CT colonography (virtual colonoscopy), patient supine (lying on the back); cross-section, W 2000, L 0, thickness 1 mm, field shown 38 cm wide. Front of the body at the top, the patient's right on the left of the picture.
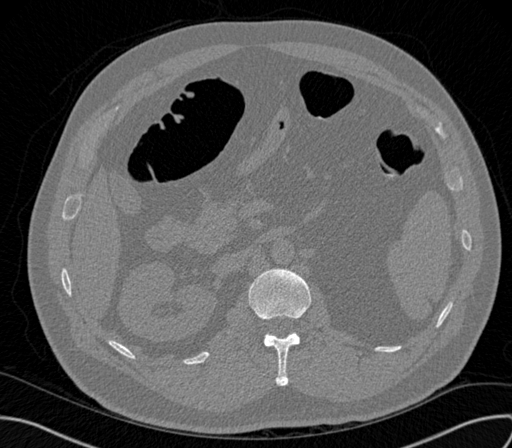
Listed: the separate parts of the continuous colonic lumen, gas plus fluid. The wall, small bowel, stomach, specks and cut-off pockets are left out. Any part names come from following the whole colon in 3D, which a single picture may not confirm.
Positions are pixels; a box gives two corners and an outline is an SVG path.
Level: about 11 cm above the top of the iliac crests. 3 separate pieces of colon lumen.
1. Transverse colon running into the right colic (hepatic) flexure, on the patient's right: outline M207 79L232 86L243 99L241 116L222 149L204 165L176 179L159 181L147 161L151 179L134 178L128 163L142 136L156 124L164 130L162 118L166 114L179 124L185 117L172 111L173 103L183 100L181 94L193 98L195 93L186 87Z; 3.9 cm wide; gas-filled, no fluid.
2. Transverse colon, on the patient's left: x1=300 y1=72 x2=353 y2=117; 3.0 cm wide; gas-filled, no fluid.
3. Descending colon near the left colic (splenic) flexure, on the patient's left: outline M385 131H389L391 137L399 135L407 137L412 149L414 151L419 150L423 153L420 161L410 164L401 173L387 164L377 146L378 138Z; 2.3 cm wide; filled with gas.